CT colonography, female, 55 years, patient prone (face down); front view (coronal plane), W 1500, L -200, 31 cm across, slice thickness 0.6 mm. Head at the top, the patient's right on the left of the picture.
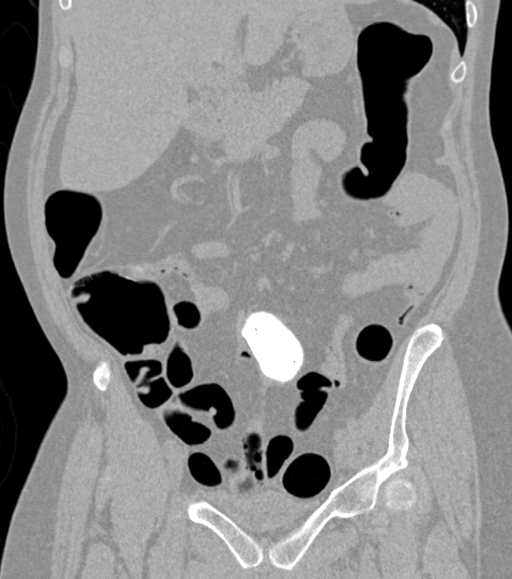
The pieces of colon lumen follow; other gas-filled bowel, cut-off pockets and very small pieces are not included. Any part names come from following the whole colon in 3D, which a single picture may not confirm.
Boxes give (left top right bottom), outlines (x y x y ...) and points (x y), in pixels.
Colon lumen: 6 pieces.
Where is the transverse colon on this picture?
On the patient's right, (45 190 101 276), 3.2 cm wide, gas-filled, no fluid; splenic flexure running into the transverse colon, on the patient's left, outline (380 22 388 22 408 34 425 35 431 52 417 73 404 80 404 163 382 195 358 197 347 191 344 180 354 168 365 177 369 175 361 160 362 148 374 139 368 133 358 39 368 26), 3.6 cm wide, gas only.
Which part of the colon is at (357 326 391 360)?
Junction of the sigmoid and descending colon, 2.0 cm wide, gas-filled, no fluid.
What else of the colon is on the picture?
Cecum, on the patient's right, (74 272 168 353), 4.0 cm wide, gas-filled, no fluid.
Sigmoid colon, near the midline, outline (253 312 266 312 275 316 298 341 302 361 288 381 274 381 266 376 260 361 251 350 251 341 241 334 246 319), 2.7 cm wide, fluid-filled, almost no gas, contrast-tagged, about 1000 HU.
Sigmoid colon, on the patient's left, (283 454 329 497), 2.4 cm wide, filled with gas.